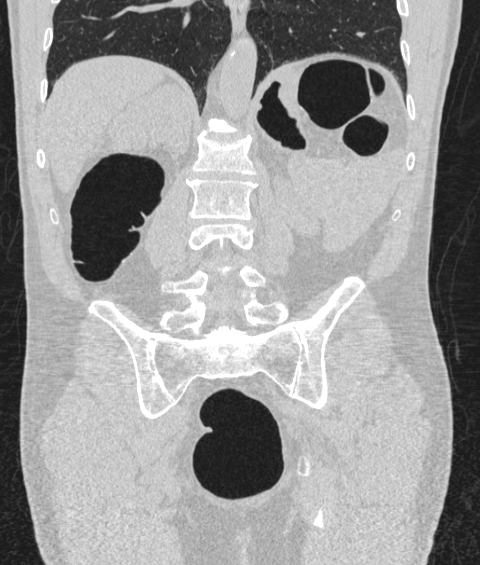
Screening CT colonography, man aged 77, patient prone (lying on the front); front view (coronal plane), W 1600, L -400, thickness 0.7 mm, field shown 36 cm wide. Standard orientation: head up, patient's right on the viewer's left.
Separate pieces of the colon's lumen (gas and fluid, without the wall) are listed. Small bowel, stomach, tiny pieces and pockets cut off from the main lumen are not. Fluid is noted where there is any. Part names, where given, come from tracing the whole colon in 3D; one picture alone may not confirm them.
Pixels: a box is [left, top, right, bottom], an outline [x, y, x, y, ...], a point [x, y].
5 separate pieces of colon lumen.
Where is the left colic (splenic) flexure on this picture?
Descending colon running into the left colic (splenic) flexure, on the patient's left, [298, 60, 369, 127], 4.7 cm wide; on the patient's left, [369, 69, 383, 93], 0.9 cm wide.
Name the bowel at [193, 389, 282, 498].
Rectum, 5.8 cm wide.
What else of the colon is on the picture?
Hepatic flexure running into the ascending colon, on the patient's right, [71, 154, 163, 280], 4.8 cm wide.
Descending colon, on the patient's left, [343, 115, 387, 154], 2.7 cm wide.